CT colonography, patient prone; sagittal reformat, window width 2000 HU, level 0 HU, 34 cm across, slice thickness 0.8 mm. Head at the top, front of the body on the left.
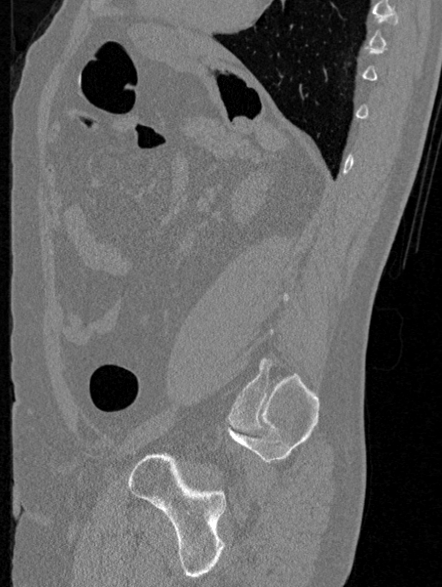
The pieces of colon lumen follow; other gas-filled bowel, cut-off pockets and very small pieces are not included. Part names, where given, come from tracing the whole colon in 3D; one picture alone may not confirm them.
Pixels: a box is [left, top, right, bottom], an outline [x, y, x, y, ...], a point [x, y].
The plane lies 4 cm left of the midline. Colon lumen: 2 pieces.
1. Transverse colon: [78, 42, 136, 113]; 3.4 cm wide; a little fluid, up to 5 mm deep, fluid at [78, 78, 83, 93].
2. Sigmoid colon: [90, 365, 137, 411]; 3.5 cm wide; filled with gas.